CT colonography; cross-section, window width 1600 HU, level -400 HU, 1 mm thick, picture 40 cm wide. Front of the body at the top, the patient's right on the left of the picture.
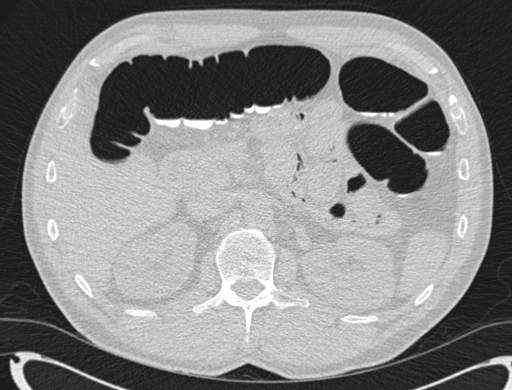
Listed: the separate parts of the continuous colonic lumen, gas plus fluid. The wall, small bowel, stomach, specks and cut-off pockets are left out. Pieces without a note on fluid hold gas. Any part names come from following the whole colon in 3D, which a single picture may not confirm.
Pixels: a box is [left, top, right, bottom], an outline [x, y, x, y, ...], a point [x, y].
Patient supine (face up): fluid settles along the posterior wall.
The slice lies about 11 cm above the top of the iliac crests. Colon lumen: 4 pieces.
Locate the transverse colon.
Transverse colon running into the hepatic flexure, across the midline, outline [263, 46, 317, 50, 329, 64, 325, 83, 309, 96, 299, 99, 293, 94, 289, 100, 285, 96, 277, 107, 264, 112, 247, 111, 245, 106, 241, 112, 231, 110, 224, 117, 225, 122, 205, 128, 159, 123, 145, 105, 142, 113, 149, 124, 148, 131, 129, 132, 139, 141, 133, 145, 110, 141, 127, 150, 127, 155, 107, 159, 94, 153, 91, 137, 101, 89, 120, 64, 131, 65, 138, 56, 159, 55, 163, 60, 184, 58, 191, 69, 193, 61, 202, 66, 205, 59, 213, 57, 218, 64, 223, 53, 240, 51, 246, 58, 250, 50], 4.6 cm wide, 5% of it is fluid, contrast-tagged, about 760 HU, up to 10 mm deep, fluid at [246, 103, 278, 112] and [156, 116, 225, 128]; on the patient's left, [339, 57, 426, 111], 4.2 cm wide, gas, with bright residue at its wall; on the patient's left, outline [432, 101, 438, 104, 448, 129, 445, 142, 437, 149, 440, 153, 435, 155, 419, 149, 395, 129, 395, 126, 402, 120], 3.1 cm wide, under 5% fluid, tagged bright, near 400 HU, up to 5 mm deep, fluid at [427, 150, 440, 155].
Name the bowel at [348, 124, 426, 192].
Descending colon, 3.5 cm wide.